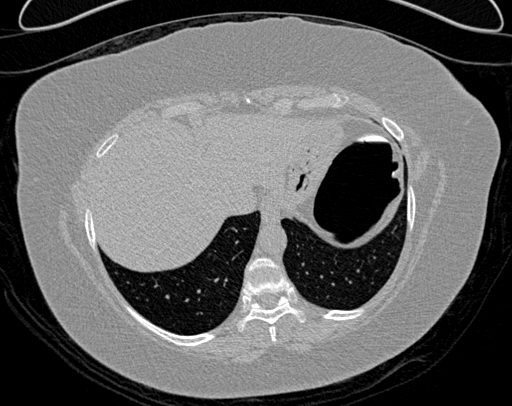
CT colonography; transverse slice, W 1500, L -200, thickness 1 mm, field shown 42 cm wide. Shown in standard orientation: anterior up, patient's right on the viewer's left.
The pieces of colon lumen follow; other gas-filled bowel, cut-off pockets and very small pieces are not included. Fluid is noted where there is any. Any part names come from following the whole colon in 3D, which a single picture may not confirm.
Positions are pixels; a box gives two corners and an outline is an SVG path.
The fluid lies against the anterior wall of the bowel, so the patient is prone.
Level: about 21 cm above the iliac crests. One piece of colon lumen.
1. Colon, on the patient's left: x1=314 y1=135 x2=399 y2=242; 5.6 cm wide; 5% of it is fluid, tagged bright, near 630 HU, up to 7 mm deep, fluid at x1=356 y1=135 x2=388 y2=143.
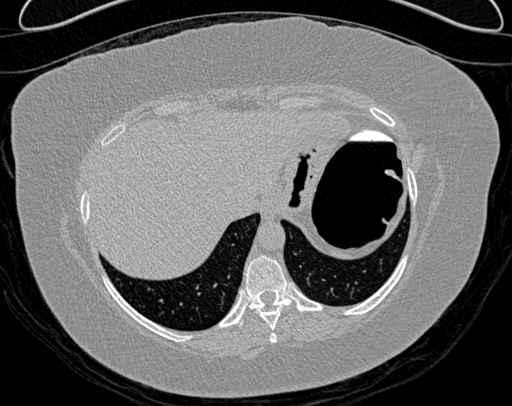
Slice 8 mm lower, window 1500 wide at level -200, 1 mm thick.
Colon lumen: one piece.
1. Colon, on the patient's left: x1=312 y1=131 x2=402 y2=248; 5.9 cm wide; fluid fills about 5%, tagged bright, near 950 HU, up to 10 mm deep, fluid at x1=349 y1=131 x2=392 y2=142.
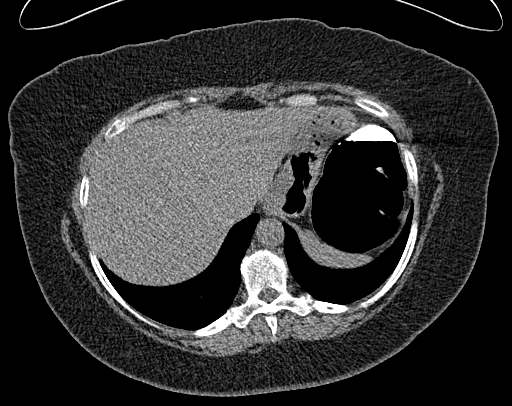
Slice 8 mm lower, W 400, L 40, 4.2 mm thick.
One piece of colon lumen.
1. Colon, on the patient's left: x1=313 y1=125 x2=405 y2=251; 5.3 cm wide; about 10% fluid, tagged bright, near 1100 HU, up to 16 mm deep, fluid at x1=345 y1=125 x2=394 y2=143.